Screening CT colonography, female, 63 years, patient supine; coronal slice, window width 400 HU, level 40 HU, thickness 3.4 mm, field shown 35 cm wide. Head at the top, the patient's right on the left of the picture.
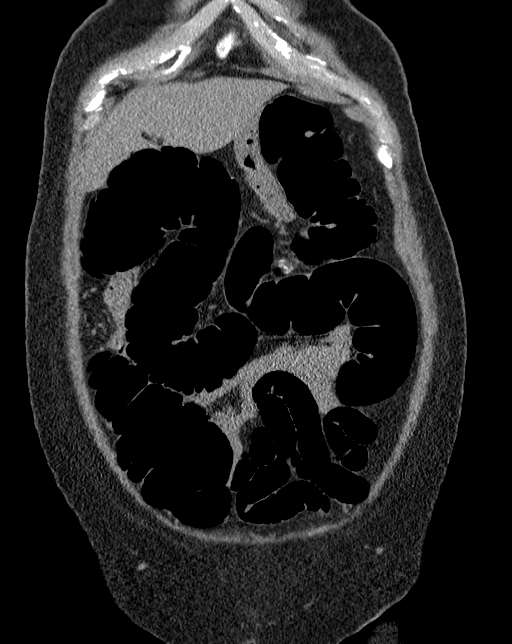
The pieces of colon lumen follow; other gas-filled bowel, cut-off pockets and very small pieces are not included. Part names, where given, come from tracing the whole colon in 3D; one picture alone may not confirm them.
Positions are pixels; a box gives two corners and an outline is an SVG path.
9 separate pieces of colon lumen.
1. Loop of colon, on the patient's right: x1=83 y1=244 x2=111 y2=272; 0.7 cm wide; gas-filled, no fluid.
2. Loop of colon, on the patient's right: outline M165 148L191 152L198 171L205 159L213 160L234 185L236 217L231 224L234 232L230 244L215 246L180 238L183 231L208 227L195 223V211L189 214L187 223L180 213L175 226L157 227L162 234L154 241L160 242L159 246L134 264L117 268L85 236L91 208L103 191L114 198L109 178L117 167L125 162L134 167L131 158L142 151H156L163 159Z; 4.5 cm wide; gas-filled, no fluid.
3. Loop of colon, on the patient's right: outline M112 358L122 359L125 363L121 365L118 369L113 371L104 381L97 385L94 384L92 382V376L94 372L110 361Z; 0.9 cm wide; gas only.
4. Loop of colon, on the patient's right: outline M129 366L145 376V383L127 402L108 417L96 402L97 393L103 386Z; 1.8 cm wide; gas-filled, no fluid.
5. Loop of colon, on the patient's right: outline M150 385L181 398L173 413L190 405L203 412L204 422L214 425L227 441L231 459L225 481L193 488L185 495L186 498L225 488L227 511L214 524L196 525L172 508L148 501L143 491L147 477L156 467L150 465L134 480L129 474L134 459L130 458L125 466L120 462L119 441L124 434L116 430L114 422Z; 4.8 cm wide; filled with gas.
6. Loop of colon, on the patient's right: outline M174 242L225 254L213 279L195 278L207 283V291L189 307L196 313L190 332L172 337L170 346L192 341L199 347L198 334L208 328L216 329L226 338L216 321L227 315L242 318L254 331V341L246 356L212 388L205 384L197 389L192 385L186 391L166 384L165 380H152L153 371L139 367L141 361H136L128 350L133 342L128 337L131 329L127 317L135 306L136 289L149 270L169 267L161 259Z; 3.8 cm wide; gas only.
7. Loop of colon, near the midline: outline M253 228L265 229L269 235V261L247 298L234 306L228 299L226 279L240 241Z; 2.4 cm wide; gas only.
8. Loop of colon, on the patient's left: outline M359 259L382 263L404 283L413 307L415 339L402 380L384 396L353 402L341 395L342 370L352 362L360 366V355L370 361L375 358L371 350L355 346V333L359 329L382 327L381 322L355 323L350 319L349 310L358 299L357 291L346 306L341 298L337 299L343 310L341 319L320 332L296 329L292 319L283 329L266 327L249 309L262 285L272 282L277 287L282 281L297 278L309 282L319 269Z; 3.4 cm wide; filled with gas.
9. Loop of colon, on the patient's left: outline M283 97L295 98L318 111L322 128L310 125L303 130L302 137L310 139L331 133L338 139L340 155L331 161L346 163L350 175L342 180H354L359 187L345 199H352L354 204L364 201L363 205L374 214L375 220L369 224L373 238L351 254L338 258L311 236L310 229L331 231L339 222L313 220L320 212L318 207L307 216L298 212L278 173L290 156L278 154L268 159L264 155L261 118L267 107L274 108Z; 3.8 cm wide; gas-filled, no fluid.